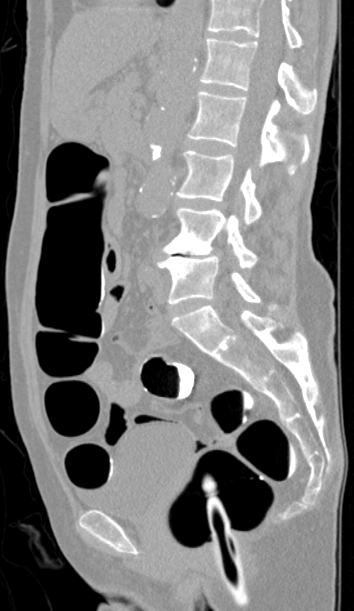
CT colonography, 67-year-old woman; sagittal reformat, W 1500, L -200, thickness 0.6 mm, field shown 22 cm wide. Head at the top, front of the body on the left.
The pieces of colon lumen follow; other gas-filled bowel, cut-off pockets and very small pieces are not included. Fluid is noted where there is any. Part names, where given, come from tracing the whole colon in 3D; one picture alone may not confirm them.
Pixels: a box is [left, top, right, bottom], an outline [x, y, x, y, ...], a point [x, y].
The fluid lies against the posterior wall of the bowel, so the patient is supine.
The plane lies in the midline. The open lumen of the colon shows in 7 places.
1. Transverse colon: [36, 143, 108, 375]; 4.1 cm wide; a little fluid, tagged (670 HU), up to 3 mm deep, fluid at [100, 273, 104, 295].
2. Sigmoid colon: [45, 380, 98, 436]; 3.2 cm wide.
3. Sigmoid colon: [65, 445, 113, 488]; 2.7 cm wide; 5% of it is fluid, contrast-tagged, about 440 HU, up to 4 mm deep, fluid at [108, 459, 113, 476].
4. Sigmoid colon: [141, 358, 193, 397]; 2.0 cm wide; fluid fills about 30%, contrast-tagged, about 1580 HU, up to 12 mm deep, fluid at [174, 364, 193, 397].
5. Rectum: outline [215, 450, 227, 452, 265, 482, 272, 492, 271, 503, 253, 528, 232, 528, 218, 495, 218, 483, 211, 473, 204, 473, 200, 488, 206, 499, 210, 539, 198, 546, 186, 546, 172, 531, 170, 510, 190, 482, 198, 479, 200, 469, 196, 468, 202, 456]; 2.8 cm wide; gas-filled; some tagged residue lies along the wall.
6. Sigmoid colon: [212, 391, 252, 432]; 2.1 cm wide; 20% of it is fluid, tagged bright, near 620 HU, up to 8 mm deep, fluid at [240, 391, 252, 422].
7. Rectum near the sigmoid colon: [237, 420, 295, 480]; 2.7 cm wide; about 10% fluid, contrast-tagged, about 490 HU, up to 6 mm deep, fluid at [286, 437, 295, 477].